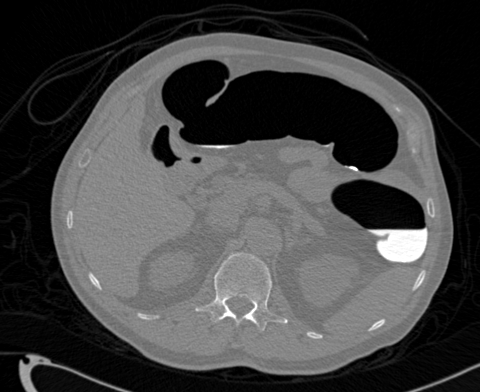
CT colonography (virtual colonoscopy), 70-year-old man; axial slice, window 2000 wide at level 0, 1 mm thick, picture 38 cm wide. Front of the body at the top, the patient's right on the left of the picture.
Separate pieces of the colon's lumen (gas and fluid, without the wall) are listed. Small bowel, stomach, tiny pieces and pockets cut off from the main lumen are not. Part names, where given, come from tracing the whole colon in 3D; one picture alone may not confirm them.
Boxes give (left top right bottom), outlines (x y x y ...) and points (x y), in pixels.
Position: supine (face up), as the fluid layers on the posterior side.
Level: about 11 cm above the iliac crests. Colon lumen: 2 pieces.
1. Colon, across the midline: outline (209 60 223 64 228 76 222 87 206 99 205 107 213 104 231 81 253 72 325 77 364 94 383 109 397 132 393 157 380 168 361 170 334 157 333 141 320 143 290 134 247 139 226 148 197 146 181 136 185 125 166 107 162 90 178 69); 5.3 cm wide; under 5% fluid, tagged bright, near 420 HU, up to 4 mm deep, fluid at (200 144 232 148).
2. Colon, on the patient's left: outline (358 180 400 190 420 205 426 242 418 258 406 262 385 258 379 251 378 236 336 207 332 199 335 189); 4.1 cm wide; 30% of it is fluid, tagged bright, near 1010 HU, up to 29 mm deep, fluid at (369 226 426 262).
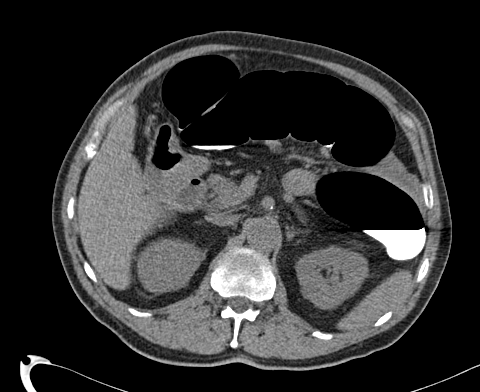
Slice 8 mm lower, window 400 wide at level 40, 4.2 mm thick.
The open lumen of the colon shows in 3 places.
1. Colon, on the patient's right: outline (202 57 218 57 227 61 235 68 237 76 221 95 181 127 180 119 165 102 164 82 179 64); 3.9 cm wide; gas only.
2. Colon, across the midline: outline (270 71 326 76 368 95 391 122 393 135 389 146 372 162 351 164 335 157 335 139 329 143 317 137 302 139 290 130 274 138 248 134 246 140 219 149 198 148 183 138 182 133 215 110 242 79); 5.1 cm wide; under 5% fluid, tagged bright, near 850 HU, up to 5 mm deep, fluid at (196 144 233 149).
3. Colon, on the patient's left: outline (342 174 376 177 411 200 423 229 423 243 416 254 405 258 391 256 380 240 324 207 319 198 320 184 326 178); 4.2 cm wide; fluid fills about 25%, tagged (1030 HU), up to 25 mm deep, fluid at (364 227 423 258).
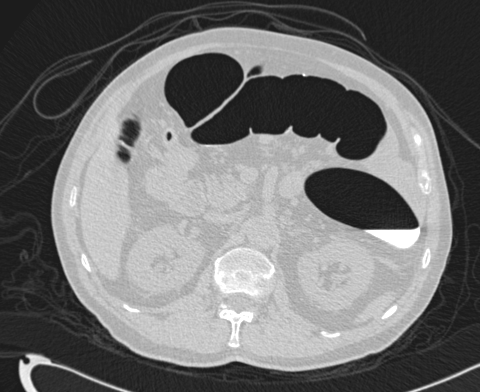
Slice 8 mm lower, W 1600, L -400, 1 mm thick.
Colon lumen: 4 pieces.
1. Colon, on the patient's right: (122 121 138 145); 0.9 cm wide; no fluid.
2. Colon, on the patient's right: (165 53 242 126); 4.5 cm wide; gas-filled, no fluid.
3. Colon, on the patient's left: outline (292 75 327 79 371 100 385 123 374 149 362 158 348 158 336 148 339 136 333 141 319 132 303 136 291 124 280 133 254 132 250 126 241 138 209 146 192 137 192 132 221 111 249 80); 4.4 cm wide; filled with gas.
4. Colon, on the patient's left: outline (332 168 366 173 392 188 417 222 416 239 407 247 398 247 317 207 306 193 306 180 316 172); 4.2 cm wide; fluid fills about 15%, tagged (1030 HU), up to 16 mm deep, fluid at (365 227 418 247).